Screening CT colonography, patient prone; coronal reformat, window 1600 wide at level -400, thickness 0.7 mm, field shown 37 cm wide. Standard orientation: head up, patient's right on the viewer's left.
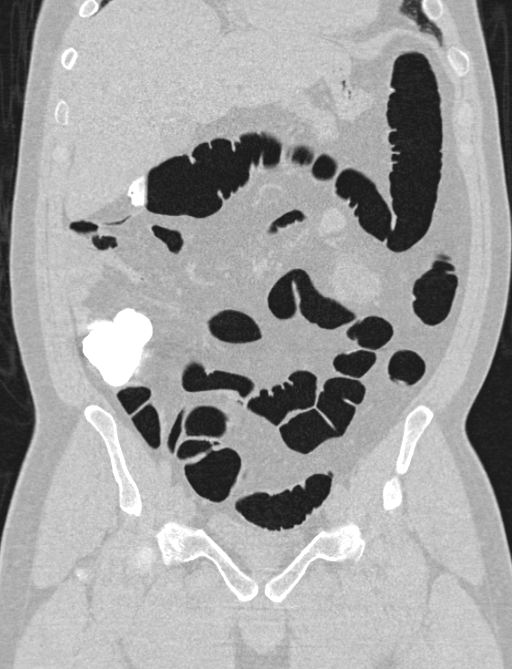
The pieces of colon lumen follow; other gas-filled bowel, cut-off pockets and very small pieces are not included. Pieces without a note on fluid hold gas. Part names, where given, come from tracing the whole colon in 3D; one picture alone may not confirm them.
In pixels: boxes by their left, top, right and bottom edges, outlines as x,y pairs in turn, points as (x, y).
11 separate pieces of colon lumen.
1. Cecum, on the patient's right: (l=83, t=313, r=151, b=384); 4.0 cm wide; fluid-filled, almost no gas, tagged (2060 HU).
2. Transverse colon, on the patient's right: outline (254,134,271,138,279,145,278,161,264,164,262,151,256,164,250,162,247,180,242,185,227,197,217,189,221,205,216,211,197,217,156,213,147,208,148,176,153,168,184,155,192,165,197,161,192,155,195,148,207,143,211,150,215,140,228,141,235,152,235,144,241,142,242,136); 3.9 cm wide.
3. Sigmoid colon, on the patient's right: outline (186,441,205,441,211,445,208,447,208,449,199,451,193,455,185,456,184,458,180,458,178,455,178,451,180,446); 1.1 cm wide.
4. Sigmoid colon, on the patient's right: (l=185, t=449, r=240, b=501); 2.9 cm wide.
5. Sigmoid colon, on the patient's right: (l=186, t=406, r=224, b=435); 2.0 cm wide.
6. Sigmoid colon, near the midline: outline (316,474,330,477,328,493,320,504,313,506,304,515,304,520,291,527,280,525,278,530,259,525,248,520,236,507,238,502,254,494,273,496,287,490,291,492,297,485,304,490,308,478); 2.4 cm wide.
7. Transverse colon, on the patient's left: (l=293, t=147, r=311, b=163); 0.9 cm wide.
8. Transverse colon, on the patient's left: (l=313, t=155, r=335, b=178); 1.4 cm wide.
9. Splenic flexure running into the transverse colon, on the patient's left: outline (409,53,421,54,434,76,439,97,441,164,424,234,409,247,393,250,387,245,387,237,382,240,360,224,355,214,358,203,351,206,349,196,337,193,336,183,347,169,368,179,388,209,389,228,395,228,398,216,393,208,390,173,398,162,392,160,393,154,401,152,392,150,396,145,389,141,389,136,397,128,389,124,387,112,389,96,396,91,391,84,395,62); 3.6 cm wide.
10. Junction of the sigmoid and descending colon, on the patient's left: (l=389, t=351, r=424, b=383); 2.1 cm wide.
11. Descending colon, on the patient's left: (l=414, t=261, r=456, b=325); 2.7 cm wide.